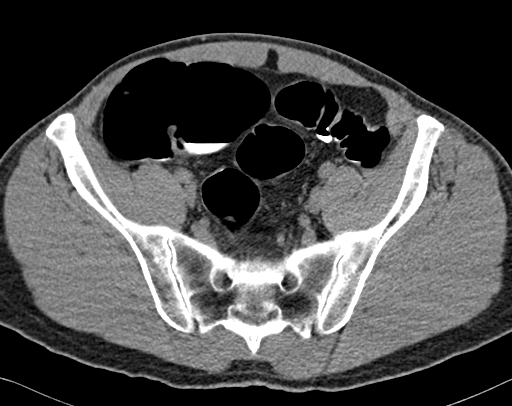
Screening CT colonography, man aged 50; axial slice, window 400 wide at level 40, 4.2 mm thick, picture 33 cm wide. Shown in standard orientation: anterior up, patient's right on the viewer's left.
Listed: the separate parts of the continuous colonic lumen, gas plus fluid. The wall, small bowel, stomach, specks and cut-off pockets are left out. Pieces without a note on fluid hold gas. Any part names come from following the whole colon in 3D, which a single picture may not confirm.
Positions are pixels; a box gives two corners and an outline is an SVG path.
The fluid lies against the back wall of the bowel, so the patient is supine.
The slice lies about 8 cm below the iliac crests. Colon lumen: 6 pieces.
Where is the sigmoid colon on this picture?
Near the midline, x1=203 y1=170 x2=257 y2=217, 2.5 cm wide; near the midline, x1=237 y1=126 x2=303 y2=176, 2.8 cm wide; on the patient's left, x1=276 y1=83 x2=324 y2=125, 2.0 cm wide; on the patient's left, x1=318 y1=99 x2=336 y2=134, 0.5 cm wide, gas-filled; some tagged residue lies along the wall.
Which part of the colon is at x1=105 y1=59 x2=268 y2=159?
Cecum near the ascending colon, 4.7 cm wide, a little fluid, tagged bright, near 410 HU, up to 9 mm deep, fluid at x1=183 y1=139 x2=227 y2=152.
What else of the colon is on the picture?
Sigmoid-descending junction, on the patient's left, outline M346 115L359 119L360 125L368 134L378 132L381 128L385 129L387 139L378 148L376 160L373 162L365 164L364 158L359 159L348 156L347 152L350 146L348 144L342 145V143L352 135L350 130L341 137H339L338 132L333 134V128Z, 1.6 cm wide.
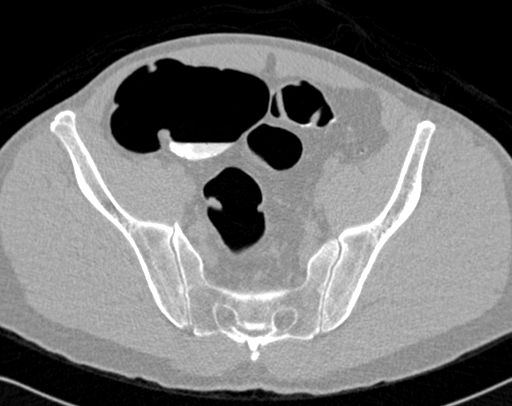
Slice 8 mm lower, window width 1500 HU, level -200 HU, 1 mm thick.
The open lumen of the colon shows in 4 places.
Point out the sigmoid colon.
Sigmoid colon near the rectum, near the midline, x1=204 y1=168 x2=263 y2=249, 2.7 cm wide; near the midline, x1=248 y1=124 x2=301 y2=169, 2.4 cm wide; on the patient's left, outline M303 81L321 94L329 108L332 116L323 125H318L322 112L321 106L310 115L307 122H298L292 119L285 109L282 89L290 85L300 86Z, 2.1 cm wide, gas, with bright residue at its wall.
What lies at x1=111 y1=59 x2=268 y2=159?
Cecum, 5.4 cm wide, about 10% fluid, contrast-tagged, about 560 HU, up to 13 mm deep, fluid at x1=170 y1=139 x2=232 y2=159.
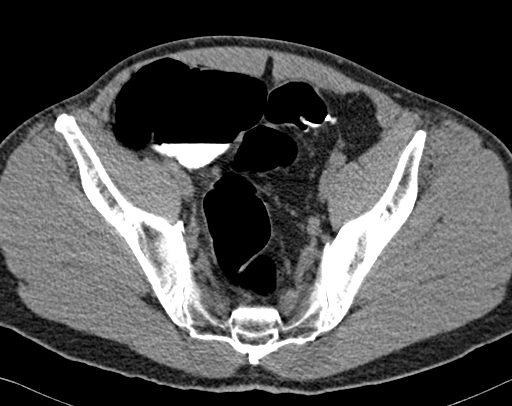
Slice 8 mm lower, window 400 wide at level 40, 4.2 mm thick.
Colon lumen: 5 pieces.
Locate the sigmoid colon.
Sigmoid colon near the rectum, near the midline, x1=205 y1=178 x2=269 y2=272, 3.7 cm wide; near the midline, x1=238 y1=127 x2=294 y2=169, 2.5 cm wide; on the patient's left, x1=270 y1=84 x2=325 y2=123, 2.0 cm wide, gas, with bright residue at its wall.
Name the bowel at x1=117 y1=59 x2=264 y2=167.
Cecum, 5.4 cm wide, fluid fills about 10%, tagged (710 HU), up to 17 mm deep, fluid at x1=157 y1=141 x2=228 y2=167.
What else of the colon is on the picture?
Rectosigmoid region, near the midline, x1=246 y1=261 x2=272 y2=286, 1.4 cm wide.